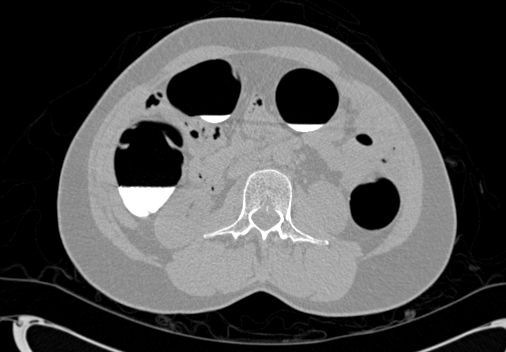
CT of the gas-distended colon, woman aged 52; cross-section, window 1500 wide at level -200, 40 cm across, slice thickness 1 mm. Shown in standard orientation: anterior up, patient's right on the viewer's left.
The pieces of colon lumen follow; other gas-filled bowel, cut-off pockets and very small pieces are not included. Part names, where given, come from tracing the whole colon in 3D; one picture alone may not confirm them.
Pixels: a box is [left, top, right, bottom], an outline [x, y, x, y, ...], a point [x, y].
Position: supine (face up), as the fluid layers on the back side.
Level: about 6 cm above the iliac crests. The open lumen of the colon shows in 4 places.
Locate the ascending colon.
On the patient's right, [115, 122, 182, 217], 4.8 cm wide, about 25% fluid, tagged bright, near 880 HU, up to 26 mm deep, fluid at [119, 185, 174, 217].
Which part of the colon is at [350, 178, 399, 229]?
Descending colon, 3.5 cm wide, filled with gas.
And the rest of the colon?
Transverse colon, on the patient's right, [167, 60, 240, 122], 4.4 cm wide, about 5% fluid, tagged (1030 HU), up to 7 mm deep, fluid at [197, 114, 229, 122].
Transverse colon, on the patient's left, [276, 69, 337, 130], 4.6 cm wide, 5% of it is fluid, contrast-tagged, about 1200 HU, up to 6 mm deep, fluid at [289, 123, 323, 130].